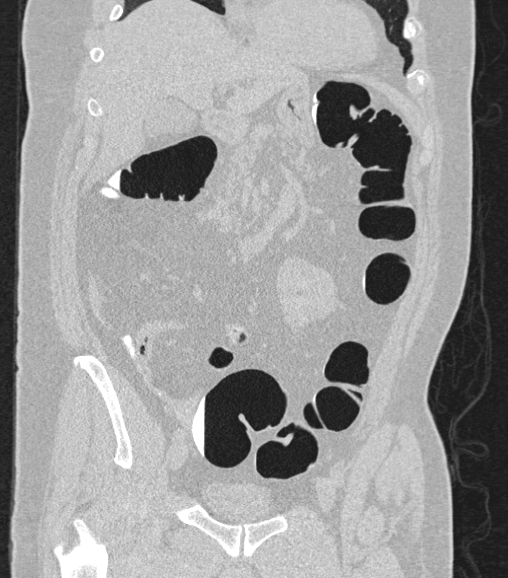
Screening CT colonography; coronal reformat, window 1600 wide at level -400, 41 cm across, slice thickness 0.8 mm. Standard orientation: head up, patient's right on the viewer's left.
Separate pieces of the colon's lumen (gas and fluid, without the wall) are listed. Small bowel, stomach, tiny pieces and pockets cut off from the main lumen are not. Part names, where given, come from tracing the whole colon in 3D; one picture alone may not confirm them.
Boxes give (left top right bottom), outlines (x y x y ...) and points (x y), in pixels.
The fluid lies against the right wall of the bowel, so the patient is in right lateral decubitus (on the right side).
Colon lumen: 9 pieces.
1. Transverse colon running into the hepatic flexure, on the patient's right: outline (198 136 213 142 216 157 203 185 191 199 185 200 184 193 178 194 177 200 165 199 161 191 158 197 150 197 147 192 142 197 133 197 109 182 123 170 132 173 132 163 142 155); 4.0 cm wide; under 5% fluid, tagged (730 HU), up to 10 mm deep, fluid at (109 174 120 190).
2. Sigmoid colon, near the midline: outline (251 369 266 373 277 383 285 397 283 414 277 424 255 430 240 412 237 417 245 427 249 451 234 466 217 466 200 451 194 439 196 413 203 398 224 378); 4.0 cm wide; fluid fills about 10%, tagged (890 HU), up to 11 mm deep, fluid at (193 401 205 451).
3. Sigmoid colon, on the patient's left: outline (291 423 313 436 317 447 315 460 303 471 285 478 263 476 257 470 259 448 269 441 281 443 286 447 294 437 294 433 289 432 285 436 277 434); 2.7 cm wide; gas only.
4. Sigmoid colon, on the patient's left: outline (308 403 311 404 322 427 317 428 311 426 305 418 304 408); 0.9 cm wide; no fluid.
5. Sigmoid colon, on the patient's left: (316 387 358 430); 2.9 cm wide; gas only.
6. Splenic flexure running into the transverse colon, on the patient's left: outline (331 81 352 83 367 92 367 106 349 106 353 120 369 108 374 111 368 122 382 109 400 118 398 125 404 125 411 143 401 183 402 197 362 202 359 192 367 186 361 182 364 173 391 170 377 164 364 167 357 160 351 147 359 137 356 133 344 146 343 141 334 146 323 142 317 124 317 93); 3.8 cm wide; gas, with bright residue at its wall.
7. Sigmoid-descending junction, on the patient's left: (325 341 368 385); 3.0 cm wide; gas-filled, no fluid.
8. Transverse colon, on the patient's left: (359 206 414 240); 2.8 cm wide; no fluid.
9. Descending colon, on the patient's left: (366 253 409 304); 3.4 cm wide; gas, with bright residue at its wall.